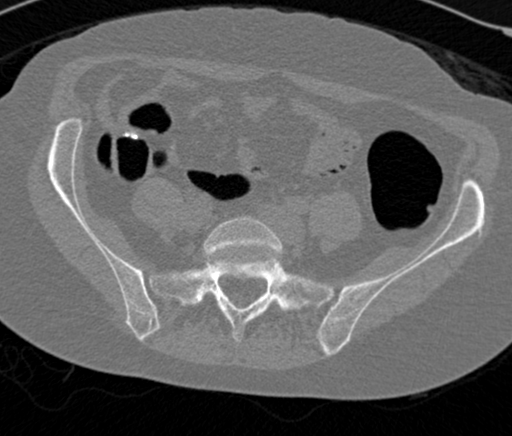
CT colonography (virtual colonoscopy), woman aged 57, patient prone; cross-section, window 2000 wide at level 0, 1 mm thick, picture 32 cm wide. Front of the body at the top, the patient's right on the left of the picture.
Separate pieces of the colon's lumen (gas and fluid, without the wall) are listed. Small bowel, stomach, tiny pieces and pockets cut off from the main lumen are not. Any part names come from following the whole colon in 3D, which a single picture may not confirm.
Boxes give (left top right bottom), outlines (x y x y ...) and points (x y), in pixels.
Height: about 3 cm below the iliac crests. The open lumen of the colon shows in 3 places.
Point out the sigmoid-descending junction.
On the patient's left, (368 132 441 228), 4.3 cm wide, gas-filled, no fluid.
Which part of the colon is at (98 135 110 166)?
Cecum, 0.7 cm wide, filled with gas.
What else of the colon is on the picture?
Cecum, on the patient's right, (117 138 147 179), 1.7 cm wide, gas-filled; some tagged residue lies along the wall.